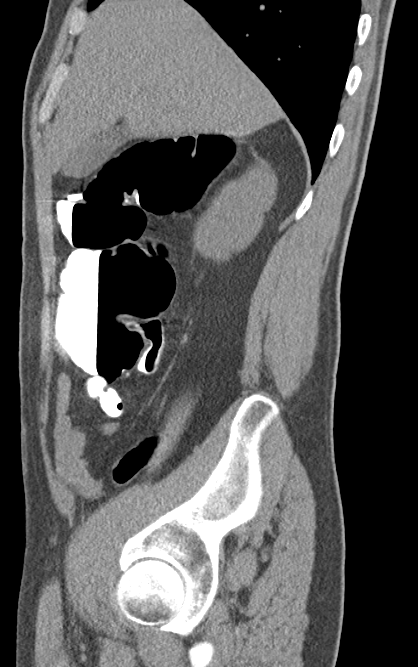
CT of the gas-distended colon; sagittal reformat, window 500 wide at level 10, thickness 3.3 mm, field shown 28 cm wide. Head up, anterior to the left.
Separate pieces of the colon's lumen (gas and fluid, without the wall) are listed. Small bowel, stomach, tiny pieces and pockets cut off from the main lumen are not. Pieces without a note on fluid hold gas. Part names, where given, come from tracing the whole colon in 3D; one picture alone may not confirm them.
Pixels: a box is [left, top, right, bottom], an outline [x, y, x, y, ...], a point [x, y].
Position: prone (face down), as the fluid layers on the front side.
The plane lies 7 cm right of the midline. Colon lumen: 2 pieces.
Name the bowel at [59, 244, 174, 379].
Cecum near the ascending colon, 4.2 cm wide, 40% of it is fluid, contrast-tagged, about 920 HU, up to 30 mm deep, fluid at [59, 251, 103, 374].
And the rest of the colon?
Transverse colon running into the right colic (hepatic) flexure, outline [206, 136, 225, 137, 232, 152, 189, 206, 177, 209, 177, 203, 172, 202, 169, 212, 155, 213, 141, 204, 137, 186, 130, 192, 124, 189, 120, 206, 138, 209, 144, 215, 139, 235, 123, 237, 103, 247, 70, 243, 58, 220, 57, 204, 88, 205, 85, 197, 68, 197, 84, 194, 106, 165, 142, 143, 177, 143, 187, 137, 193, 139, 189, 151, 193, 162, 199, 137], 3.9 cm wide, 5% of it is fluid, tagged bright, near 950 HU, up to 12 mm deep, fluid at [68, 194, 83, 198] and [57, 203, 74, 243].